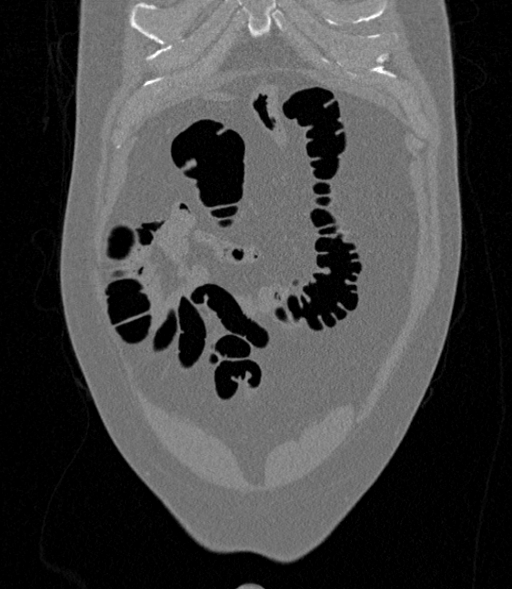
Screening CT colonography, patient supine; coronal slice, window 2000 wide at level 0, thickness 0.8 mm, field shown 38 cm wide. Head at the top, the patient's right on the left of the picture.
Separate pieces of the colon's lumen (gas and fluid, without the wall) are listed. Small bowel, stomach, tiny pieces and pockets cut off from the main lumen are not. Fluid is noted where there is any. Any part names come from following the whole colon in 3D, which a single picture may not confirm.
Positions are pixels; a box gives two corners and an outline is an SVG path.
9 separate pieces of colon lumen.
1. Cecum, on the patient's right: x1=106 y1=280 x2=149 y2=323; 2.4 cm wide.
2. Cecum-ascending junction, on the patient's right: x1=109 y1=228 x2=132 y2=258; 1.6 cm wide.
3. Cecum, on the patient's right: outline M144 316L150 317L149 324L145 335L140 340L133 342L127 341L118 332L116 328L117 326L128 323Z; 1.5 cm wide.
4. Transverse colon near the right colic (hepatic) flexure, on the patient's right: x1=171 y1=120 x2=244 y2=205; 3.5 cm wide.
5. Transverse colon, on the patient's right: x1=212 y1=206 x2=236 y2=216; 0.7 cm wide.
6. Transverse colon near the left colic (splenic) flexure, on the patient's left: outline M315 87L332 94L322 104L324 108L335 101L337 103L339 116L336 120L342 127L333 133L336 136L343 133L344 141L342 150L336 155L337 167L331 177L325 179L316 177V168L311 165L322 157L310 156L307 151L308 142L314 139L306 135L314 125L310 123L301 126L296 117H288L283 110L284 103L296 92Z; 2.4 cm wide.
7. Transverse colon, on the patient's left: outline M338 236L353 246L348 253L357 255L349 261L360 264L358 272H351L354 281L343 280L355 286L349 291L356 293L357 300L352 309L337 301L345 315L339 319L330 312L334 320L330 326L318 314L321 328L314 329L304 316L294 317L288 299L296 298L301 309V297L311 302L304 287L316 283L315 273L332 271L317 264V256L329 252L318 251L316 242Z; 2.2 cm wide.
8. Transverse colon, on the patient's left: x1=311 y1=209 x2=332 y2=225; 1.1 cm wide.
9. Transverse colon, on the patient's left: x1=314 y1=183 x2=328 y2=194; 0.7 cm wide.